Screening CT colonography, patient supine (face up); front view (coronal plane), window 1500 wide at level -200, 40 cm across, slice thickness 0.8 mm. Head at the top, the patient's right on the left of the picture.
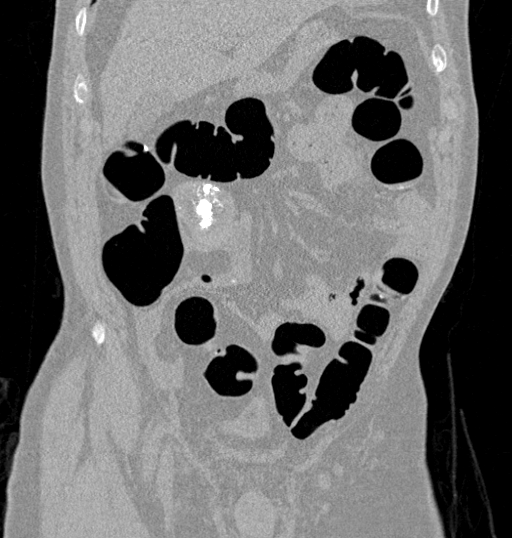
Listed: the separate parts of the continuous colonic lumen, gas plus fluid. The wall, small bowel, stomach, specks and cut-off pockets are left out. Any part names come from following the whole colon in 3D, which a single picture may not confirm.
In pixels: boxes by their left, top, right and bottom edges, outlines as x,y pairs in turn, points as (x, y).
The open lumen of the colon shows in 15 places.
1. Ascending colon, on the patient's right: outline (161,196,172,201,182,254,176,272,159,295,148,304,135,304,109,279,103,249,130,225,144,234,141,222,148,217,143,212); 5.0 cm wide; gas-filled, no fluid.
2. Right colic (hepatic) flexure, on the patient's right: outline (128,142,141,144,142,152,148,152,163,172,164,179,161,186,140,200,128,198,104,174,104,166,113,153,119,152,125,157,138,154,126,145); 3.3 cm wide; no fluid.
3. Transverse colon, near the midline: outline (245,98,262,102,272,129,269,139,273,142,273,153,261,173,242,177,237,171,235,178,225,181,211,179,210,173,206,177,200,173,188,175,174,164,178,147,175,141,169,161,160,158,157,140,178,122,188,121,195,129,200,122,207,122,213,126,214,136,222,127,232,143,241,141,244,136,232,132,225,120,229,107); 3.4 cm wide; filled with gas.
4. Cecum, on the patient's right: outline (188,181,211,183,232,201,235,211,233,217,237,222,232,231,224,232,222,237,213,238,218,242,216,245,208,245,208,241,204,240,210,240,212,237,198,237,196,233,186,230,191,222,181,213,183,207,179,200,182,196,175,188); 3.5 cm wide; fluid-filled, almost no gas, about 130 HU.
5. Sigmoid colon, on the patient's right: (l=175, t=297, r=215, b=343); 3.0 cm wide; gas-filled, no fluid.
6. Sigmoid colon, on the patient's right: outline (230,345,236,345,247,351,255,362,255,370,249,372,239,369,234,375,237,381,251,381,249,389,240,395,219,394,205,376,210,363,217,357,223,358,227,354,226,348); 2.2 cm wide; no fluid.
7. Sigmoid colon, on the patient's left: (l=272, t=323, r=324, b=355); 1.7 cm wide; no fluid.
8. Sigmoid colon, near the midline: (l=272, t=363, r=306, b=425); 2.1 cm wide; no fluid.
9. Sigmoid colon, on the patient's left: outline (350,341,368,349,371,356,355,392,355,400,348,404,340,417,322,422,304,438,296,437,291,430,313,407,312,401,317,399,316,390,326,367,335,359,348,364,339,351); 3.0 cm wide; gas only.
10. Descending colon running into the splenic flexure, on the patient's left: (l=313, t=37, r=406, b=97); 2.7 cm wide; gas only.
11. Descending colon, on the patient's left: (l=352, t=98, r=400, b=140); 3.2 cm wide; filled with gas.
12. Sigmoid colon, on the patient's left: (l=355, t=304, r=388, b=343); 2.2 cm wide; gas only.
13. Descending colon, on the patient's left: (l=371, t=139, r=422, b=182); 3.2 cm wide; filled with gas.
14. Junction of the sigmoid and descending colon, on the patient's left: (l=382, t=258, r=417, b=293); 2.5 cm wide; filled with gas.
15. Descending colon near the splenic flexure, on the patient's left: (l=399, t=96, r=411, b=108); 0.8 cm wide; filled with gas.